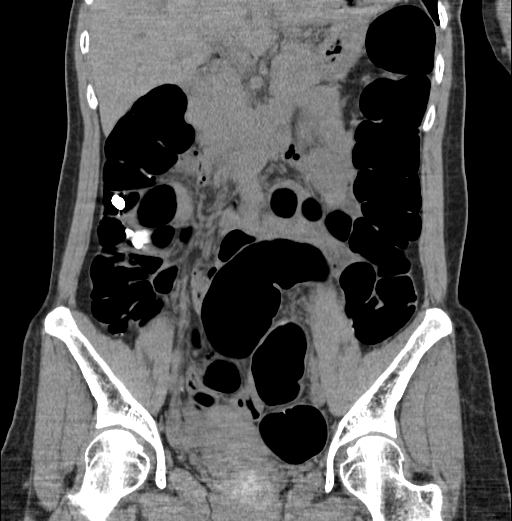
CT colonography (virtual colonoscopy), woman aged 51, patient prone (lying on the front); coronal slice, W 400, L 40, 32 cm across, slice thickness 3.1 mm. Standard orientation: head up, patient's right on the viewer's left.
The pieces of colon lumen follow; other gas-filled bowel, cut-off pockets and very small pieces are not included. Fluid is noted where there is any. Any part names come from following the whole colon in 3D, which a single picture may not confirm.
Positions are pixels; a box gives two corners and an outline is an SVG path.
The open lumen of the colon shows in 17 places.
Ascending colon, on the patient's right, at outline M94 265L104 271L142 270L144 277H129L125 286L129 289L133 285L146 282L149 284L150 291L135 297L127 308L115 318L99 319L93 313L94 303L110 301L113 297L109 293L93 296L95 283L91 271Z: 1.6 cm wide. Ascending colon, on the patient's right, at x1=100 y1=219 x2=123 y2=245: 1.2 cm wide. Right colic (hepatic) flexure running into the ascending colon, on the patient's right, at outline M165 86L178 88L185 97L182 121L192 129L190 144L176 151L156 137L153 144L173 155V162L159 172L139 165L136 171L143 183L109 187L104 178L108 161L128 165L123 156L107 155L109 137L126 115L133 118L139 115L133 110L136 102Z: 2.7 cm wide. Ascending colon near the cecum, on the patient's right, at x1=131 y1=296 x2=153 y2=318: 0.6 cm wide. Transverse colon near the right colic (hepatic) flexure, on the patient's right, at x1=142 y1=187 x2=174 y2=224: 1.9 cm wide. Transverse colon, on the patient's right, at x1=156 y1=228 x2=171 y2=243: 0.9 cm wide. Sigmoid colon near the rectum, across the midline, at outline M279 241L312 248L320 257L319 267L287 287L272 281L271 286L278 292V305L267 327L247 354L223 350L210 337L203 318L205 298L214 279L247 248Z: 4.2 cm wide. Cecum, near the midline, at x1=207 y1=364 x2=237 y2=391: 1.5 cm wide. Sigmoid colon, near the midline, at x1=253 y1=326 x2=304 y2=402: 3.0 cm wide. Sigmoid colon, near the midline, at x1=262 y1=407 x2=325 y2=461: 2.9 cm wide. Transverse colon, near the midline, at x1=274 y1=191 x2=294 y2=214: 1.3 cm wide. Transverse colon, on the patient's left, at x1=306 y1=202 x2=317 y2=217: 0.7 cm wide. Transverse colon, on the patient's left, at x1=329 y1=214 x2=349 y2=237: 1.1 cm wide. Sigmoid-descending junction, on the patient's left, at outline M356 264L368 265L373 271L370 291L360 304L366 306L373 300L371 310L374 312L387 305L377 291L380 280L409 279L412 288L410 299L404 303L406 310L412 309L411 313L394 331L373 342L364 341L358 336L354 315L348 310L346 292L341 283L344 271Z: 1.9 cm wide. Transverse colon, on the patient's left, at x1=350 y1=77 x2=429 y2=260: 3.2 cm wide. Splenic flexure, on the patient's left, at x1=367 y1=6 x2=434 y2=72: 3.9 cm wide. Descending colon, on the patient's left, at x1=381 y1=260 x2=408 y2=274: 0.8 cm wide.